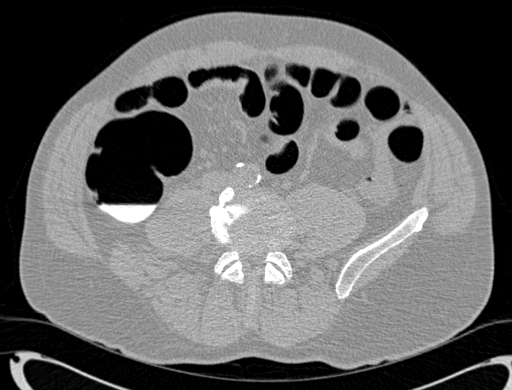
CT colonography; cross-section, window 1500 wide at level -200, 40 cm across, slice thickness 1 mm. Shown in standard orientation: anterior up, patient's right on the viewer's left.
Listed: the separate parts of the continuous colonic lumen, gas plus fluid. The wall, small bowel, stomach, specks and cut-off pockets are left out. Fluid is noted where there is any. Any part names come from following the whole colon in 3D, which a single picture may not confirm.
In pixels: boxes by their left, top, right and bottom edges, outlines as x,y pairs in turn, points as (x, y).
Position: supine, as the fluid layers on the back side.
Level: about 1 cm below the iliac crests. The open lumen of the colon shows in 6 places.
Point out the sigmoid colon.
On the patient's left, outline (293,66,302,68,305,67,308,69,309,75,305,85,302,85,298,79,293,77,290,73,289,70), 1.1 cm wide; on the patient's left, (l=312, t=69, r=339, b=96), 1.6 cm wide; on the patient's left, outline (347,77,353,78,358,82,360,89,358,95,355,100,351,103,340,106,334,105,332,100,336,99,340,86), 1.5 cm wide; on the patient's left, (l=365, t=87, r=398, b=119), 2.3 cm wide.
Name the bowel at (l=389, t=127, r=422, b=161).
Junction of the sigmoid and descending colon, 2.5 cm wide.
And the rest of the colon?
Ascending colon near the cecum, on the patient's right, (l=86, t=111, r=191, b=223), 4.7 cm wide, 10% of it is fluid, contrast-tagged, about 690 HU, up to 17 mm deep, fluid at (l=99, t=202, r=155, b=223).
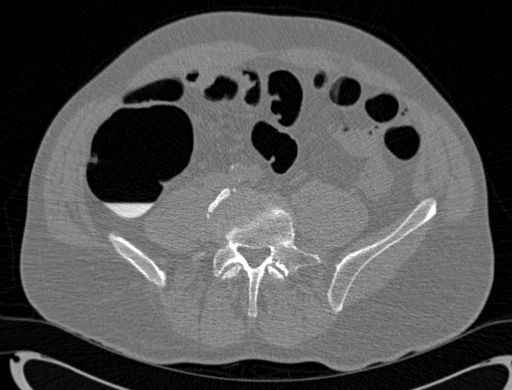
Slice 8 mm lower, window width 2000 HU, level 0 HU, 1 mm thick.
The open lumen of the colon shows in 4 places.
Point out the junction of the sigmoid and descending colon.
On the patient's left, (l=385, t=126, r=418, b=158), 2.3 cm wide.
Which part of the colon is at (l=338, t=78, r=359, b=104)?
Sigmoid colon, 1.6 cm wide.
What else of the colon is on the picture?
Ascending colon near the cecum, on the patient's right, (l=87, t=105, r=192, b=217), 6.2 cm wide, 5% of it is fluid, tagged bright, near 690 HU, up to 13 mm deep, fluid at (l=104, t=201, r=152, b=217).
Sigmoid colon, on the patient's left, (l=366, t=94, r=397, b=121), 2.0 cm wide.
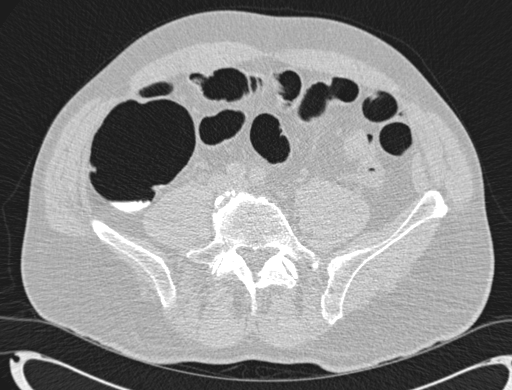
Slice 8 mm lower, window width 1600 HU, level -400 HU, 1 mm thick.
The open lumen of the colon shows in 4 places.
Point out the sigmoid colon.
On the patient's left, outline (334,78,346,79,354,83,357,87,355,97,352,100,345,101,334,94,330,94,330,98,326,97,324,99,323,107,317,114,310,115,304,119,300,114,300,108,309,89,318,83,330,87), 1.6 cm wide; on the patient's left, (l=363, t=92, r=396, b=120), 1.7 cm wide.
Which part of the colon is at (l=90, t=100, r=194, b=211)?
Ascending colon near the cecum, 6.4 cm wide, about 5% fluid, tagged bright, near 650 HU, up to 10 mm deep, fluid at (l=110, t=199, r=149, b=211).
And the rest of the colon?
Junction of the sigmoid and descending colon, on the patient's left, (l=380, t=123, r=410, b=154), 2.2 cm wide.